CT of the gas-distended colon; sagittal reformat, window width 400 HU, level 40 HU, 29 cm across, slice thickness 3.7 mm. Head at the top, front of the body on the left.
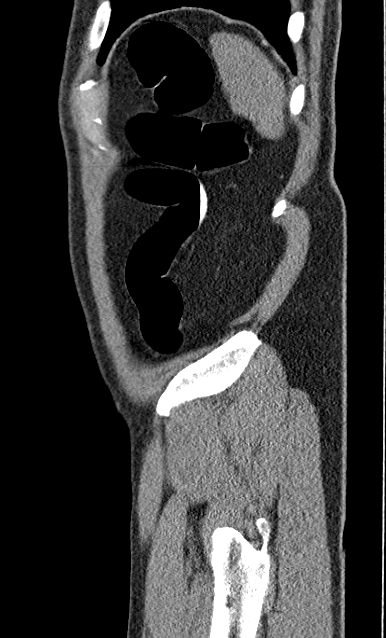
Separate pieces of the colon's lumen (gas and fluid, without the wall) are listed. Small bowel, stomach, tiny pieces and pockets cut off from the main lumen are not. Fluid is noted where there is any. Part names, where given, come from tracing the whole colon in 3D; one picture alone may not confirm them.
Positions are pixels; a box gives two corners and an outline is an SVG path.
Patient supine: fluid settles along the posterior wall.
The plane lies 13 cm left of the midline. Colon lumen: 3 pieces.
| Part | Place | Width | Content |
| --- | --- | --- | --- |
| loop of colon | outline M149 170L185 172L202 185L206 197L203 218L178 241L166 270L158 276L172 283L181 303L175 329L178 341L167 349L147 340L141 311L127 280L128 261L138 241L161 222L169 209L183 203L178 199L155 203L133 192L130 179Z | 3.1 cm | under 5% fluid, tagged (350 HU), up to 7 mm deep, fluid at x1=198 y1=184 x2=206 y2=222 |
| loop of colon | x1=129 y1=23 x2=212 y2=111 | 3.8 cm | gas |
| loop of colon | x1=129 y1=115 x2=246 y2=168 | 3.4 cm | gas |